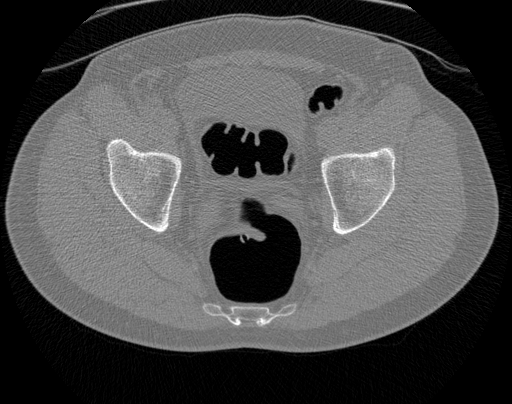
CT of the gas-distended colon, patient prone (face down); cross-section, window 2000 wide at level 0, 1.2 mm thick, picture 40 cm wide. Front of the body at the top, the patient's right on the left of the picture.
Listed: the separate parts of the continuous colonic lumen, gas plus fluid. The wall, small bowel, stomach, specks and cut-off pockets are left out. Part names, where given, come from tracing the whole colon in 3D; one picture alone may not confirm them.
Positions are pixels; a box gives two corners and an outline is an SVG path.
The slice lies about 11 cm below the iliac crests. Colon lumen: 3 pieces.
1. Sigmoid colon, near the midline: x1=202 y1=124 x2=286 y2=177; 2.4 cm wide; no fluid.
2. Rectum, near the midline: outline M253 201L265 215L288 221L300 243L298 263L286 292L259 302L227 298L217 285L210 261L212 247L220 239L239 236L243 244V235L247 241L266 239V233L244 216L247 212L243 203Z; 4.7 cm wide; filled with gas.
3. Sigmoid colon, on the patient's left: outline M322 86H330L332 88L338 87L341 91L339 98L337 96L334 97L332 100L333 105L330 108H327L324 102L320 100L317 102L318 109L313 111L310 109L309 106L310 99L313 97L316 90Z; 1.3 cm wide; no fluid.